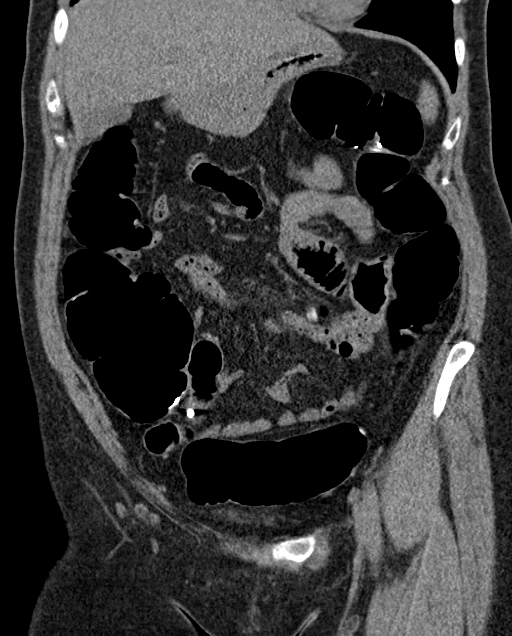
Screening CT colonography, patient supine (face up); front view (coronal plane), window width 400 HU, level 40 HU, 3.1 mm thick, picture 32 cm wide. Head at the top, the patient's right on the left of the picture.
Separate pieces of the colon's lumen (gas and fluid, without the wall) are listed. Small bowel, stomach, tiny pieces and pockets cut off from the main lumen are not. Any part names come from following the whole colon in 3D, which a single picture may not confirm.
Positions are pixels; a box gives two corners and an outline is an SVG path.
The open lumen of the colon shows in 8 places.
1. Cecum, on the patient's right: x1=65 y1=253 x2=191 y2=420; 5.2 cm wide; gas-filled; some tagged residue lies along the wall.
2. Transverse colon running into the right colic (hepatic) flexure, on the patient's right: x1=70 y1=143 x2=141 y2=249; 3.0 cm wide; no fluid.
3. Sigmoid colon, across the midline: x1=183 y1=426 x2=364 y2=503; 3.7 cm wide; gas-filled, no fluid.
4. Splenic flexure running into the transverse colon, on the patient's left: outline M314 73L337 74L363 84L370 92L363 105L365 110L374 96L380 97L377 108L381 110L389 93L397 97L396 105L402 100L410 102L421 129L417 149L407 151L382 144L377 127L362 144H352L338 135L337 121L328 136L313 135L297 117L293 101L298 98V81Z; 3.2 cm wide; gas only.
5. Descending colon near the splenic flexure, on the patient's left: x1=358 y1=155 x2=407 y2=195; 2.1 cm wide; gas-filled, no fluid.
6. Descending colon, on the patient's left: x1=372 y1=175 x2=443 y2=232; 3.0 cm wide; gas only.
7. Junction of the sigmoid and descending colon, on the patient's left: x1=393 y1=296 x2=434 y2=327; 1.7 cm wide; filled with gas.
8. Descending colon, on the patient's left: x1=394 y1=228 x2=457 y2=298; 2.9 cm wide; gas only.